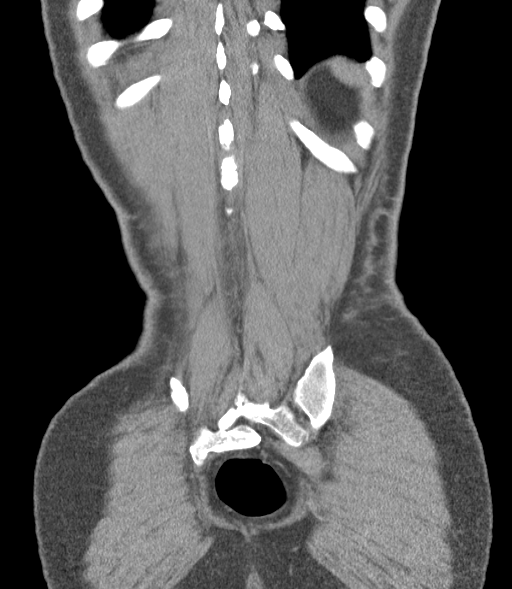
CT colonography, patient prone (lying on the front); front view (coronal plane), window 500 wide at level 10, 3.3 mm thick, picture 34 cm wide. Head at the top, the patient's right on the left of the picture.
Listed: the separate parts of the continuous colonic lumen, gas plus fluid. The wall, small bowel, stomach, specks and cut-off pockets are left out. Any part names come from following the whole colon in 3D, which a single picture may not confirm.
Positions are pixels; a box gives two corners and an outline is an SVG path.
Colon lumen: one piece.
1. Rectum near the sigmoid colon, near the midline: x1=217 y1=460 x2=282 y2=513; 3.4 cm wide; gas only.